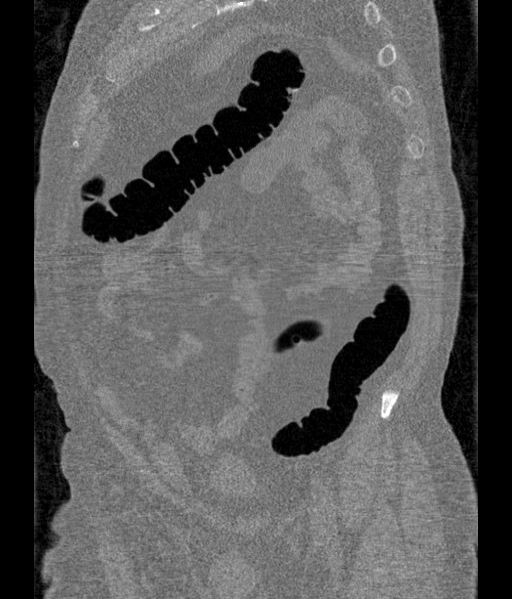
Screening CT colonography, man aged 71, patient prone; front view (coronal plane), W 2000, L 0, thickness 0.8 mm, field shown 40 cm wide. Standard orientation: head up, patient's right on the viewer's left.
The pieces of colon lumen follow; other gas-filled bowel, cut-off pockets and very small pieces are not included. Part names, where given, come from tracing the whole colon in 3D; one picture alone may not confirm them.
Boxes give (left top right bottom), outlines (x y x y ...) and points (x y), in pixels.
Colon lumen: 4 pieces.
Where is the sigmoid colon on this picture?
Sigmoid colon near the descending colon, on the patient's left, outline (392 286 398 287 408 301 405 329 381 364 357 386 359 391 353 395 356 408 343 431 308 454 288 456 274 450 273 439 284 427 295 423 302 428 303 418 313 410 331 409 328 399 333 362 346 344 355 341 354 334 362 320 376 317 377 306 386 300), 3.2 cm wide, filled with gas; on the patient's left, outline (304 323 311 323 314 325 312 326 318 333 310 339 305 339 300 336 296 342 293 340 295 336 293 334 290 339 291 345 280 348 278 346 280 337 283 334 285 334 288 331 288 329 289 330 291 327 295 325), 1.2 cm wide, gas only.
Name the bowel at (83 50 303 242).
Transverse colon, 3.4 cm wide, no fluid.
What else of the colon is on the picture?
Transverse colon, on the patient's right, (83 179 102 195), 1.1 cm wide, gas-filled, no fluid.